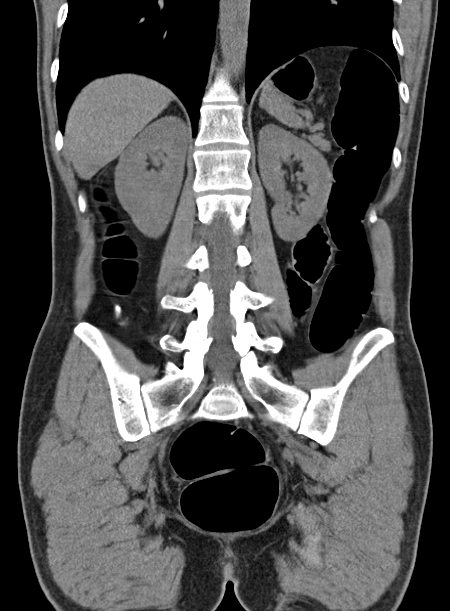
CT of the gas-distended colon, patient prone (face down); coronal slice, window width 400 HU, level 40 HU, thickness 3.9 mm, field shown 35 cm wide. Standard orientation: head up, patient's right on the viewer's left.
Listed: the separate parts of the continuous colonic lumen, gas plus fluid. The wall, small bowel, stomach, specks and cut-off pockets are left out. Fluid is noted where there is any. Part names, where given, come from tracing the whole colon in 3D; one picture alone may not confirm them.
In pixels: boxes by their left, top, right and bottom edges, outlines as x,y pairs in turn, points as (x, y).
The open lumen of the colon shows in 5 places.
1. Ascending colon near the cecum, on the patient's right: (l=106, t=238, r=132, b=256); 1.4 cm wide.
2. Cecum-ascending junction, on the patient's right: (l=106, t=260, r=133, b=290); 1.9 cm wide.
3. Rectum, near the midline: (l=172, t=424, r=262, b=477); 3.7 cm wide.
4. Rectum, across the midline: (l=182, t=467, r=277, b=530); 4.5 cm wide.
5. Descending colon near the left colic (splenic) flexure, on the patient's left: outline (356,51,373,56,390,73,389,80,396,89,397,125,387,167,358,220,371,273,367,304,350,334,333,348,321,349,311,340,312,322,330,274,335,267,345,265,337,261,338,253,350,249,340,248,334,240,328,218,333,187,340,183,334,174,335,166,347,150,359,150,356,142,340,144,333,132,342,79); 4.7 cm wide.